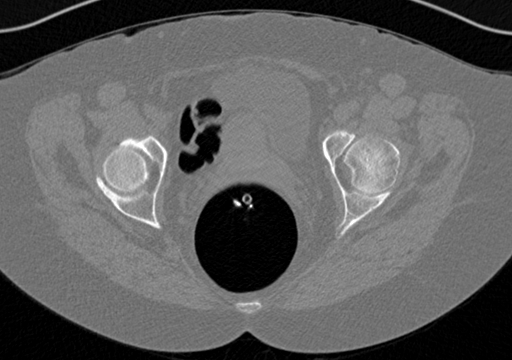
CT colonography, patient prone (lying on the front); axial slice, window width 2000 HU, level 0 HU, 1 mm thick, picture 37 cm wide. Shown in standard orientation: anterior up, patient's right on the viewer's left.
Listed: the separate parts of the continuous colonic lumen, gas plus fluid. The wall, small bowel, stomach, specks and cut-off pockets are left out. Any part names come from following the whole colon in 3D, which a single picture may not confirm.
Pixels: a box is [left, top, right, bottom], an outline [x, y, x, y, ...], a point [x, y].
Height: about 13 cm below the iliac crests. One piece of colon lumen.
1. Rectum, across the midline: [195, 185, 296, 291]; 7.2 cm wide; gas, with bright residue at its wall.